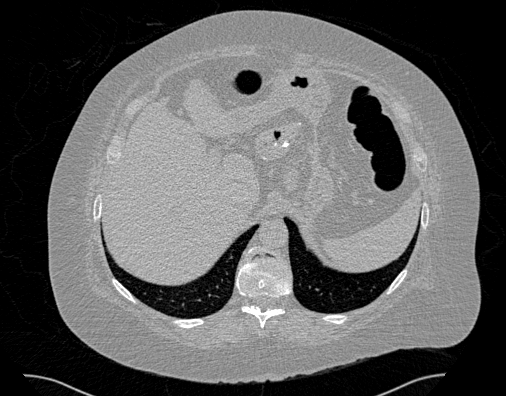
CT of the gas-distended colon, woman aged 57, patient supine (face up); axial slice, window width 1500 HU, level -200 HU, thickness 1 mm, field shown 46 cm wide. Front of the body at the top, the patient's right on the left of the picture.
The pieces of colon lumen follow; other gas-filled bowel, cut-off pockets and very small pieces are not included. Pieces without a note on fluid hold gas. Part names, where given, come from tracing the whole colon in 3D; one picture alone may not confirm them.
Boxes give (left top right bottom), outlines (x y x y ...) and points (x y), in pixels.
The slice lies about 17 cm above the top of the iliac crests. The open lumen of the colon shows in 2 places.
| Part | Side | Place | Width |
| --- | --- | --- | --- |
| transverse colon | near the midline | (236 71 260 93) | 1.9 cm |
| splenic flexure | on the patient's left | outline (359 87 366 87 366 94 376 98 380 113 389 119 400 143 404 172 400 183 393 189 386 190 377 185 376 172 371 162 374 154 357 140 354 134 357 125 348 119 353 93) | 3.3 cm |
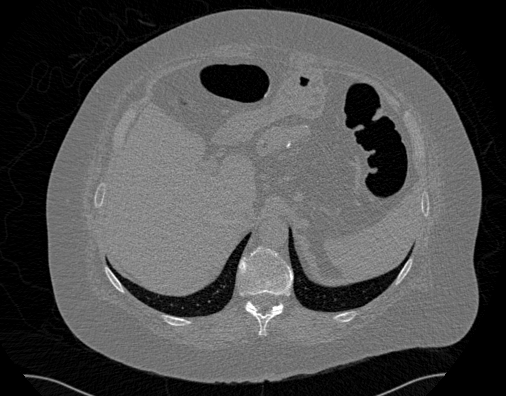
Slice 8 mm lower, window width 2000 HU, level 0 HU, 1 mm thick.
2 separate pieces of colon lumen.
| Part | Side | Place | Width |
| --- | --- | --- | --- |
| transverse colon | near the midline | (200 64 268 102) | 3.4 cm |
| splenic flexure | on the patient's left | outline (355 84 373 88 379 106 370 119 375 122 387 117 404 146 406 170 403 183 386 196 374 194 366 184 368 174 375 174 378 168 371 167 368 162 376 150 367 150 357 142 355 133 365 126 359 123 351 128 346 124 347 93) | 2.9 cm |
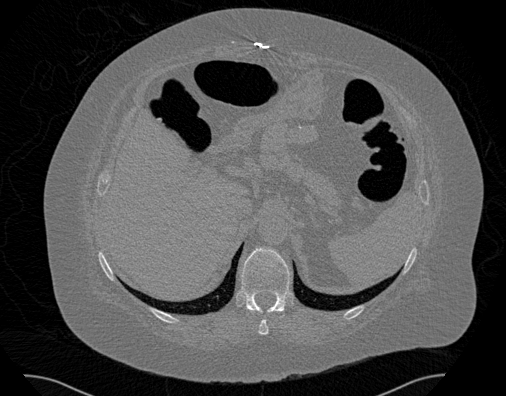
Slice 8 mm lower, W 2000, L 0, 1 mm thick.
Colon lumen: 4 pieces.
| Part | Side | Place | Width | Content |
| --- | --- | --- | --- | --- |
| transverse colon | on the patient's right | outline (169 80 178 82 196 102 198 105 196 116 209 128 210 142 201 151 191 148 176 130 167 126 163 118 156 117 152 111 151 102 162 97 164 84) | 3.3 cm | gas |
| transverse colon | near the midline | outline (231 48 237 50 237 63 264 68 276 83 276 91 266 101 257 105 233 104 206 94 198 85 194 75 198 65 224 61 225 57 230 56) | 3.9 cm | 5% of it is fluid, untagged (0 HU), up to 14 mm deep, fluid at (225 48 237 62) |
| splenic flexure | on the patient's left | (343 79 383 123) | 3.2 cm | gas |
| descending colon running into the splenic flexure | on the patient's left | outline (380 122 389 125 387 131 394 134 395 142 402 146 405 168 397 192 387 199 373 200 361 192 358 183 365 171 382 169 381 164 373 164 370 160 371 156 381 148 377 145 371 147 363 139 366 133) | 2.7 cm | gas |